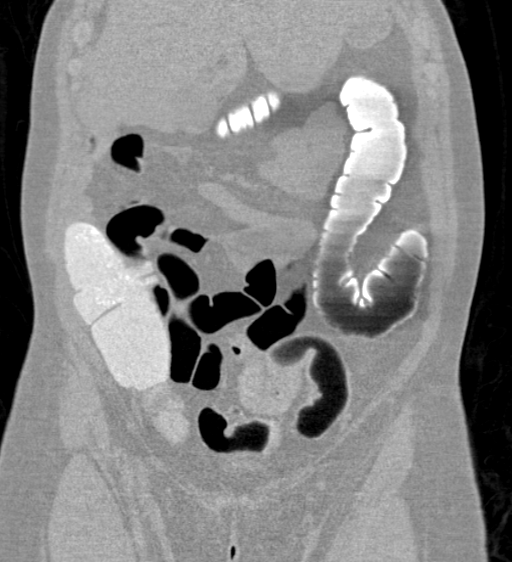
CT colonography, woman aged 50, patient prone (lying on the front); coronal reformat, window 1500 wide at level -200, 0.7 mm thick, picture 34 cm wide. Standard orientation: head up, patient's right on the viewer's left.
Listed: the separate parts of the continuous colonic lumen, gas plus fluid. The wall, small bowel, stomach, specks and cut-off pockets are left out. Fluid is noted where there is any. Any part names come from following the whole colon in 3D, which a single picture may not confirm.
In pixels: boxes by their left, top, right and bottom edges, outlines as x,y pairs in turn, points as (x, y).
3 separate pieces of colon lumen.
Cecum near the ascending colon, on the patient's right, at outline (75,224,97,227,131,265,153,263,151,275,157,276,158,282,147,289,167,326,169,341,169,368,164,381,121,381,107,362,95,326,77,306,77,292,67,281,63,268,65,227): 4.5 cm wide, filled with fluid, tagged (330 HU). Transverse colon, near the midline, at outline (267,94,276,95,279,102,274,110,271,110,262,121,254,122,237,132,229,130,224,134,218,133,217,124,225,120,229,113,235,111,236,108,245,105,248,106,254,97): 1.4 cm wide, fluid-filled, almost no gas, contrast-tagged, about 700 HU. Transverse colon, on the patient's left, at outline (351,77,371,80,391,95,405,157,389,196,344,252,350,272,344,279,360,282,357,297,368,302,364,281,399,247,404,232,423,236,426,251,416,255,421,262,416,286,412,271,386,275,392,282,405,279,405,285,373,287,381,290,363,309,338,295,333,269,342,271,340,263,324,263,330,273,322,270,323,312,316,303,316,272,331,197,344,175,352,136,361,133,352,128,340,100,341,86): 3.5 cm wide, fluid-filled, almost no gas, tagged bright, near 420 HU.